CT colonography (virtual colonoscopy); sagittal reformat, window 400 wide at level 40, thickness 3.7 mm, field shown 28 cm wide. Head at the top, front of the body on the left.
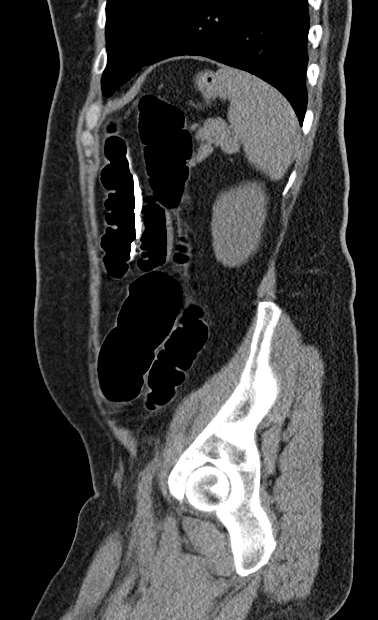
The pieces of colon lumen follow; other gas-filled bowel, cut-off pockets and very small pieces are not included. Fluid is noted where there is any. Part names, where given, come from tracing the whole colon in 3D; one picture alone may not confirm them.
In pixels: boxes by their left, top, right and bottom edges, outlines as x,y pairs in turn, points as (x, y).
Patient supine (face up): fluid settles along the back wall.
The plane lies 9 cm left of the midline. 4 separate pieces of colon lumen.
Sigmoid colon at outline (155,272,177,285,178,308,168,332,152,349,150,362,140,375,138,393,127,399,109,397,99,369,103,345,119,326,120,312,131,294,130,286): 3.9 cm wide. Transverse colon at outline (110,137,119,138,122,142,128,173,136,176,141,196,138,211,141,230,139,236,131,241,135,251,128,259,121,261,126,268,118,275,109,269,105,259,107,251,102,246,107,228,112,231,119,229,117,223,109,223,106,219,113,212,106,202,110,199,109,195,117,190,107,188,102,181,104,168,111,164,107,153): 2.2 cm wide, about 15% fluid, tagged bright, near 1800 HU, up to 8 mm deep, fluid at (l=131, t=175, r=141, b=237) and (l=129, t=242, r=135, b=256). Descending colon running into the left colic (splenic) flexure at (l=140, t=98, r=190, b=203): 3.0 cm wide. Junction of the sigmoid and descending colon at outline (191,310,196,312,194,319,206,329,205,339,186,368,173,366,175,371,182,374,182,379,172,386,170,396,161,402,154,401,150,398,153,392,149,384,151,370,159,359,159,354,167,350,167,341,178,328,182,329,185,326,183,319): 2.2 cm wide.